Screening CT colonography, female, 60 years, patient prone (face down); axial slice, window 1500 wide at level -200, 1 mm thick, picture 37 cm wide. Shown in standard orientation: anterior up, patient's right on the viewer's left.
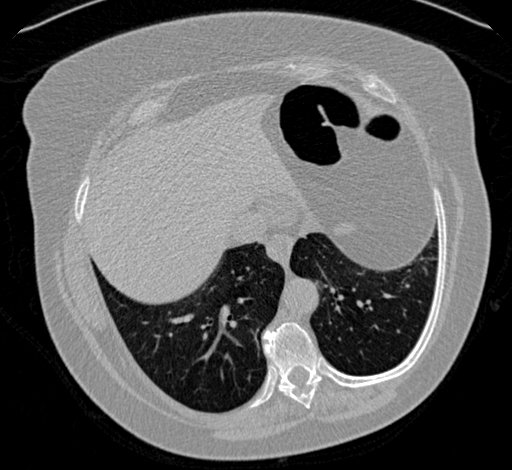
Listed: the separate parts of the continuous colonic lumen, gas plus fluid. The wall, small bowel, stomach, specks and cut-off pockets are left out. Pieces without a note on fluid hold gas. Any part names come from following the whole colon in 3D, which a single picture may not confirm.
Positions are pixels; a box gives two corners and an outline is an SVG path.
Level: about 24 cm above the iliac crests. Colon lumen: 2 pieces.
Colon, near the midline, at x1=280 y1=85 x2=358 y2=164: 2.9 cm wide. Colon, on the patient's left, at x1=367 y1=115 x2=398 y2=139: 1.6 cm wide.